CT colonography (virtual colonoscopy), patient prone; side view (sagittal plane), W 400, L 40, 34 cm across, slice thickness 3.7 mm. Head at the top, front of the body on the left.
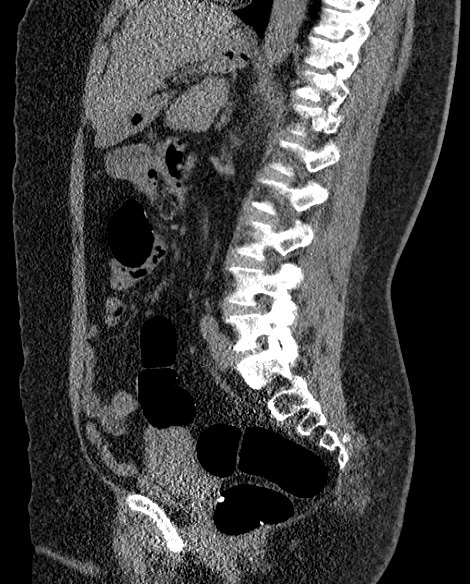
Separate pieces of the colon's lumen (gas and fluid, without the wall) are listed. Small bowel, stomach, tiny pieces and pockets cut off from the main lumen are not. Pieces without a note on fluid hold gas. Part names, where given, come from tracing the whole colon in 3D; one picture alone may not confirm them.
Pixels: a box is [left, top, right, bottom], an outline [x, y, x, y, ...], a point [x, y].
The plane lies 2 cm left of the midline. 6 separate pieces of colon lumen.
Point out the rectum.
[217, 487, 290, 532], 2.8 cm wide, gas-filled; some tagged residue lies along the wall.
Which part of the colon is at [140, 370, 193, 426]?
Sigmoid colon, 2.7 cm wide.
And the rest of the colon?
Transverse colon, [110, 200, 151, 265], 3.0 cm wide.
Sigmoid colon, [142, 319, 173, 365], 2.3 cm wide.
Sigmoid colon, [199, 425, 238, 475], 2.6 cm wide.
Upper rectum or lowest sigmoid colon, outline [251, 428, 266, 430, 312, 454, 320, 462, 324, 473, 320, 488, 313, 494, 302, 496, 268, 476, 244, 470, 241, 466, 242, 455, 247, 430], 3.1 cm wide.